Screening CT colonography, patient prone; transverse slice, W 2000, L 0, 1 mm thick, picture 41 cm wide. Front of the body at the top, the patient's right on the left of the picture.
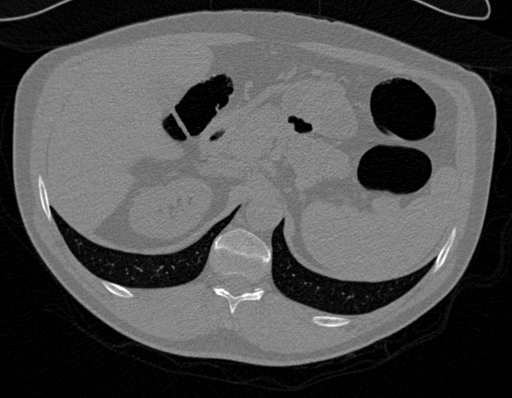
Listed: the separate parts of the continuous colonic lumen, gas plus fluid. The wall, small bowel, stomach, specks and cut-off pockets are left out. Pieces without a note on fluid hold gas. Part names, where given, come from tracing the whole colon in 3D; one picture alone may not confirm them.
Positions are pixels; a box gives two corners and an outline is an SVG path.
Height: about 15 cm above the iliac crests. 4 separate pieces of colon lumen.
Transverse colon running into the hepatic flexure, on the patient's right, at outline M170 114L173 117L177 126L184 134V139L174 138L164 127V121Z: 1.0 cm wide. Transverse colon near the hepatic flexure, on the patient's right, at outline M219 75H224L226 82L229 78L226 85L228 87L230 85L232 90L227 95V101L220 108V104L217 102L214 106L215 114L201 131L191 134L175 107L192 87Z: 2.8 cm wide. Descending colon, on the patient's left, at x1=358 y1=146 x2=430 y2=192: 3.6 cm wide. Transverse colon, on the patient's left, at x1=371 y1=79 x2=434 y2=139: 4.2 cm wide.